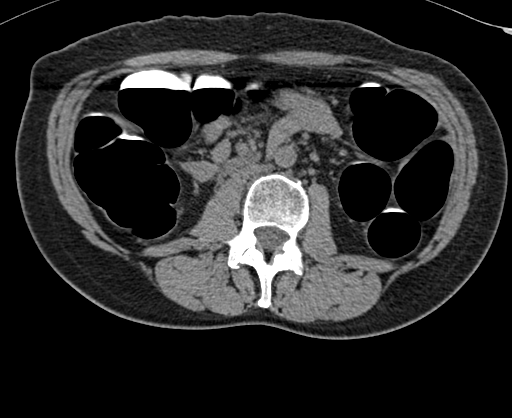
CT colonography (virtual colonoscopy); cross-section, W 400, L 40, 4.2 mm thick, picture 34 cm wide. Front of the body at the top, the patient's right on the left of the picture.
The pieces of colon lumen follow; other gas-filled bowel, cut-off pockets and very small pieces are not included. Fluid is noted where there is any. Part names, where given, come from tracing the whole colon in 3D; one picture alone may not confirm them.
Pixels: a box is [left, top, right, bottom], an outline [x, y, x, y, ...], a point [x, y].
Position: prone (lying on the front), as the fluid layers on the anterior side.
The slice lies about 5 cm above the top of the iliac crests. Colon lumen: 8 pieces.
Loop of colon, on the patient's right, at [75, 140, 178, 237]: 4.0 cm wide, gas-filled; some tagged residue lies along the wall. Loop of colon, on the patient's right, at outline [95, 114, 97, 117, 109, 120, 118, 132, 104, 143, 79, 149, 76, 146, 78, 129, 84, 121]: 1.8 cm wide. Loop of colon, on the patient's right, at outline [146, 71, 168, 73, 188, 87, 201, 77, 219, 78, 229, 86, 230, 104, 214, 115, 201, 117, 194, 109, 193, 91, 185, 91, 186, 100, 173, 91, 173, 97, 189, 119, 190, 129, 180, 143, 164, 145, 153, 140, 120, 107, 124, 80]: 3.4 cm wide, about 30% fluid, tagged bright, near 760 HU, up to 15 mm deep, fluid at [121, 71, 229, 93]. Loop of colon, on the patient's left, at [340, 164, 389, 219]: 3.1 cm wide. Loop of colon, on the patient's left, at outline [368, 83, 377, 84, 384, 91, 366, 106, 359, 110, 355, 110, 352, 105, 353, 96, 364, 84]: 1.2 cm wide, about 15% fluid, contrast-tagged, about 400 HU, up to 4 mm deep, fluid at [361, 83, 381, 88]. Loop of colon, on the patient's left, at [354, 91, 435, 159]: 3.6 cm wide. Loop of colon, on the patient's left, at [369, 209, 418, 255]: 2.8 cm wide, fluid fills about 5%, contrast-tagged, about 600 HU, up to 3 mm deep, fluid at [385, 209, 401, 213]. Loop of colon, on the patient's left, at [396, 143, 451, 218]: 3.2 cm wide.